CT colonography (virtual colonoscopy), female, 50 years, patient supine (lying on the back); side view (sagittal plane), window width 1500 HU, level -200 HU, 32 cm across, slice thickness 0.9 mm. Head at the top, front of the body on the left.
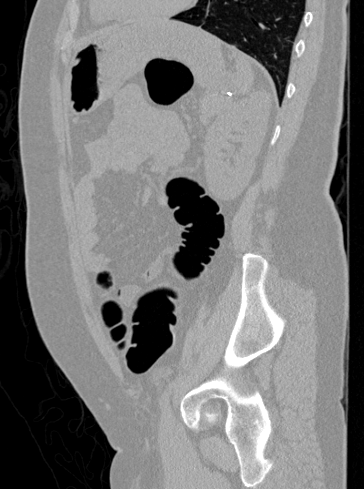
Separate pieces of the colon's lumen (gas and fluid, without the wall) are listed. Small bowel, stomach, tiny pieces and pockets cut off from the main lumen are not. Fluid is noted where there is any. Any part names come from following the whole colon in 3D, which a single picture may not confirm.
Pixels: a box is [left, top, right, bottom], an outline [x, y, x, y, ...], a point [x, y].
The plane lies 7 cm left of the midline. The open lumen of the colon shows in 5 places.
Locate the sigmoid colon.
[102, 301, 121, 326], 1.6 cm wide; [111, 324, 125, 340], 1.1 cm wide; sigmoid colon near the descending colon, [126, 290, 175, 372], 3.1 cm wide.
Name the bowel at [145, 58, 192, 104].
Splenic flexure running into the transverse colon, 3.5 cm wide.
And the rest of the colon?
Descending colon near the sigmoid colon, outline [174, 178, 195, 182, 204, 192, 199, 198, 207, 196, 214, 201, 218, 207, 215, 214, 220, 214, 223, 219, 223, 234, 216, 238, 218, 245, 216, 248, 208, 247, 213, 254, 208, 255, 207, 263, 199, 263, 203, 267, 194, 277, 185, 277, 174, 262, 180, 247, 186, 246, 183, 241, 187, 239, 182, 237, 182, 233, 188, 233, 190, 231, 186, 228, 193, 225, 192, 222, 184, 225, 177, 221, 174, 213, 180, 206, 171, 208, 168, 203, 166, 188], 2.6 cm wide.